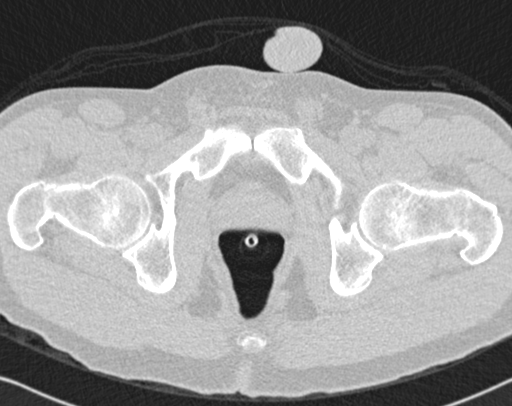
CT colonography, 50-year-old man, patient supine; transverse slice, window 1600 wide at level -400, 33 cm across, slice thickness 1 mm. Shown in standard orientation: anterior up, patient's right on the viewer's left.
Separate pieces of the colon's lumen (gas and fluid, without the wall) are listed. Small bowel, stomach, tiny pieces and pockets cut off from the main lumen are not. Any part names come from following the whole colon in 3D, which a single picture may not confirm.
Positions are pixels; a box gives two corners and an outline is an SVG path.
The slice lies about 16 cm below the iliac crests. The open lumen of the colon shows in one place.
1. Rectum, near the midline: outline M236 231L247 233L241 239L250 250L258 244L259 233L277 234L283 239L281 255L271 271L272 280L265 302L251 316L241 312L232 275L219 245L221 234Z; 2.6 cm wide; gas only.